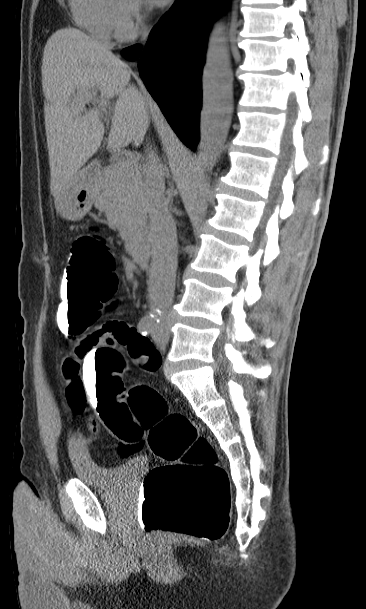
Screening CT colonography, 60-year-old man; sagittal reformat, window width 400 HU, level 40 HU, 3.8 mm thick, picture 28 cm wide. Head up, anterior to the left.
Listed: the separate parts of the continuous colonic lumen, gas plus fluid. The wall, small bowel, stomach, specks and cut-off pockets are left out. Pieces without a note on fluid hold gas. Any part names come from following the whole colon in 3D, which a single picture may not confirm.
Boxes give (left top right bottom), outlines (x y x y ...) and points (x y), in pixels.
Position: prone, as the fluid layers on the anterior side.
The plane lies in the midline. 6 separate pieces of colon lumen.
1. Colonic loop: outline (85 237 102 244 111 256 113 267 106 267 106 275 115 275 116 288 105 300 97 300 100 306 94 310 97 315 84 329 63 333 57 319 63 301 63 274 65 269 74 266 71 263 74 245); 3.2 cm wide; about 15% fluid, contrast-tagged, about 1120 HU, up to 11 mm deep, fluid at (57 272 70 333).
2. Colonic loop: outline (102 349 113 351 123 363 120 370 114 369 107 374 110 378 119 379 123 389 110 401 124 404 131 422 141 432 136 439 118 436 93 405 87 391 83 377 85 358 93 350); 2.1 cm wide; about 20% fluid, tagged (1240 HU), up to 12 mm deep, fluid at (83 350 98 406).
3. Colonic loop: (130 386 165 426); 2.2 cm wide.
4. Rectum: (139 466 229 538); 5.0 cm wide; under 5% fluid, tagged (800 HU), up to 5 mm deep, fluid at (139 481 145 506).
5. Colonic loop: outline (174 415 184 418 194 429 195 435 182 447 174 459 168 459 155 452 149 442 149 435 153 429); 2.5 cm wide.
6. Colonic loop: outline (201 439 204 440 209 446 213 454 213 460 205 462 190 461 184 459 190 452 190 450); 1.5 cm wide.